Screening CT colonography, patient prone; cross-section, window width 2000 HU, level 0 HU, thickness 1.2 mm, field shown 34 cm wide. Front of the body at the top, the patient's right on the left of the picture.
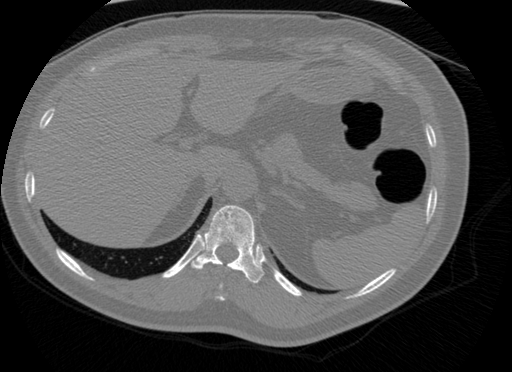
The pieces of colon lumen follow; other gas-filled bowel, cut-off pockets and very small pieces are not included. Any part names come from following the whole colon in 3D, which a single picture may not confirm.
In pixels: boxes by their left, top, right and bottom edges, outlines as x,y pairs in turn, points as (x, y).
Level: about 17 cm above the iliac crests. Colon lumen: 2 pieces.
1. Left colic (splenic) flexure running into the transverse colon, on the patient's left: (l=342, t=102, r=381, b=148); 2.2 cm wide; no fluid.
2. Descending colon running into the left colic (splenic) flexure, on the patient's left: (l=374, t=150, r=424, b=202); 2.9 cm wide; no fluid.